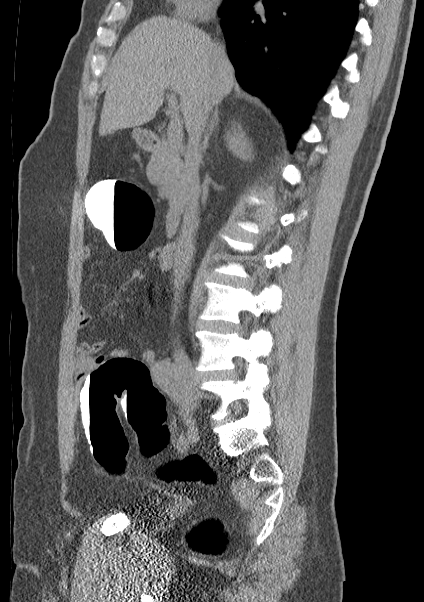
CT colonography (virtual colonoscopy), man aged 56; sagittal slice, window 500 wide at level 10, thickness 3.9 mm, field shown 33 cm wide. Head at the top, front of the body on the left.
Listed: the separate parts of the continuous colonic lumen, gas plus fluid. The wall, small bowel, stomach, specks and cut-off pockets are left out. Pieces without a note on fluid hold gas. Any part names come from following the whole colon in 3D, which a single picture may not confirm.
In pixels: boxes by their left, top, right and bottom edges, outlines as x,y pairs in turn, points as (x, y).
The fluid lies against the anterior wall of the bowel, so the patient is prone.
The plane lies 3 cm right of the midline. The open lumen of the colon shows in 4 places.
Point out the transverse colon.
(l=85, t=180, r=152, b=249), 4.1 cm wide, 40% of it is fluid, contrast-tagged, about 700 HU, up to 26 mm deep, fluid at (l=85, t=180, r=117, b=247).
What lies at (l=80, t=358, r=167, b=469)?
Sigmoid colon, 2.8 cm wide, about 5% fluid, tagged (1700 HU), up to 9 mm deep, fluid at (l=80, t=377, r=90, b=436).
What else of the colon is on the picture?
Upper rectum or lowest sigmoid colon, outline (191,457,197,458,204,465,204,473,195,478,182,478,180,477,181,475,177,475,176,472,172,477,166,477,165,471,169,466,175,466,177,469,179,469,180,466,183,465), 1.5 cm wide.
Rectum, (l=191, t=524, r=221, b=551), 1.7 cm wide.